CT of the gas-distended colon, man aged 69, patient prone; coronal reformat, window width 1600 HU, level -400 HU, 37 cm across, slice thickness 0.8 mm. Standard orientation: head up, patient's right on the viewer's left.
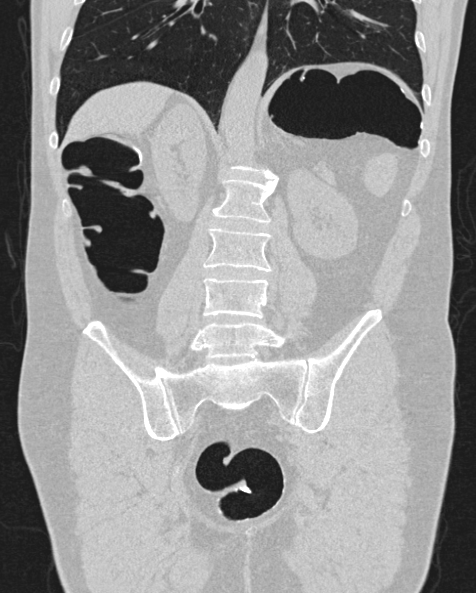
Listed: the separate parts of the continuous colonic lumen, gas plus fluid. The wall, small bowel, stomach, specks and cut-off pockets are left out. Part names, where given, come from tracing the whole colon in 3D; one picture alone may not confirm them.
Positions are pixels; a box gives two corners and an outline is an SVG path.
Colon lumen: 3 pieces.
1. Loop of colon, on the patient's right: outline M95 137L128 147L136 154L138 163L127 170L142 173L135 188L113 179L98 180L127 198L144 197L152 206L148 215L152 219L157 216L163 227L155 267L151 271L137 267L130 270L146 276L144 289L137 292L110 290L99 278L85 248L92 244L84 229L99 234L103 228L100 224H82L68 191L70 187H83L69 182L70 175L96 176L85 164L65 168L63 151L72 142Z; 4.6 cm wide; gas, with bright residue at its wall.
2. Loop of colon, across the midline: outline M219 442L226 444L229 450L221 460L225 467L247 449L265 452L276 461L282 488L274 504L255 516L231 518L225 515L221 500L237 493L240 488H250L244 477L216 490L207 489L200 483L196 474L198 461L208 447Z; 2.8 cm wide; under 5% fluid, tagged bright, near 800 HU, fluid at x1=240 y1=488 x2=251 y2=493.
3. Loop of colon, on the patient's left: x1=269 y1=70 x2=420 y2=148; 4.7 cm wide; filled with gas.